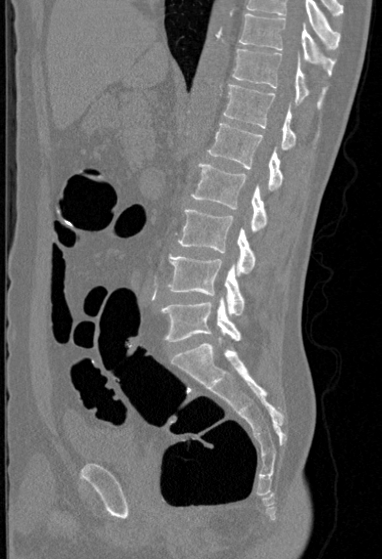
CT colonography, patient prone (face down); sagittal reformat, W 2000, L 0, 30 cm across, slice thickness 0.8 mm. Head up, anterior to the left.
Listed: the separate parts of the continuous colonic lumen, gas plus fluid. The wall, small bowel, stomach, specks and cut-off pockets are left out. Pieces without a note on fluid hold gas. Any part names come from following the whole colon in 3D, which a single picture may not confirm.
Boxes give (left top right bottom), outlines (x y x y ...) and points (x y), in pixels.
The plane lies in the midline. 4 separate pieces of colon lumen.
| Part | Place | Width | Content |
| --- | --- | --- | --- |
| transverse colon | (59 175 116 230) | 3.7 cm | gas, with bright residue at its wall |
| sigmoid colon | outline (86 358 90 360 95 369 99 370 100 375 105 377 106 381 103 386 108 390 112 389 114 393 111 398 116 401 120 400 124 406 125 417 120 424 98 418 96 415 98 408 94 405 88 409 81 398 80 391 75 387 71 375 72 367) | 2.1 cm | gas |
| sigmoid colon near the rectum | outline (123 288 133 293 139 313 136 334 124 341 125 355 132 355 138 347 144 349 144 356 151 356 185 387 184 398 177 406 179 411 203 396 220 407 223 417 197 432 176 433 170 429 178 419 175 412 158 426 137 410 114 370 106 369 98 341 107 301 113 292) | 3.9 cm | gas-filled; some tagged residue lies along the wall |
| rectum | (161 421 256 506) | 4.5 cm | gas |